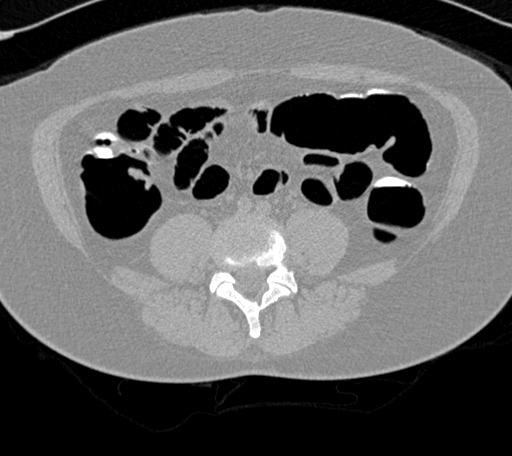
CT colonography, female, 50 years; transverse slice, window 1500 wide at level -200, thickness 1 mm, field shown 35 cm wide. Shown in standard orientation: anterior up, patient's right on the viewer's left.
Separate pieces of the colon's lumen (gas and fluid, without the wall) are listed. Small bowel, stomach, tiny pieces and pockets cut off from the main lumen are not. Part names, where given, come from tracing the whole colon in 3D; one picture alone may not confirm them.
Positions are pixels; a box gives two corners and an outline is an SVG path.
The fluid lies against the anterior wall of the bowel, so the patient is prone (face down).
The slice lies about 1 cm above the top of the iliac crests. The open lumen of the colon shows in 5 places.
Ascending colon, on the patient's right, at x1=81 y1=147 x2=160 y2=238: 4.3 cm wide, 5% of it is fluid, tagged bright, near 1230 HU, up to 8 mm deep, fluid at x1=89 y1=147 x2=114 y2=158. Ascending colon, on the patient's right, at x1=96 y1=133 x2=112 y2=144: 0.8 cm wide, about 70% fluid, contrast-tagged, about 770 HU, up to 6 mm deep, fluid at x1=96 y1=133 x2=112 y2=141. Transverse colon, on the patient's left, at outline M373 89L405 97L421 115L431 149L420 174H404L384 159V152L396 142L392 134L379 147L369 143L363 150L351 153L299 146L289 142L283 131L280 135L271 131L275 108L295 97L325 94L338 100L340 95L363 94Z: 3.8 cm wide, under 5% fluid, tagged (520 HU), fluid at x1=339 y1=89 x2=390 y2=99. Descending colon, on the patient's left, at x1=368 y1=177 x2=424 y2=226: 3.1 cm wide, 15% of it is fluid, tagged (860 HU), up to 8 mm deep, fluid at x1=374 y1=177 x2=410 y2=188. Descending colon, on the patient's left, at x1=375 y1=230 x2=394 y2=241: 0.7 cm wide, no fluid.